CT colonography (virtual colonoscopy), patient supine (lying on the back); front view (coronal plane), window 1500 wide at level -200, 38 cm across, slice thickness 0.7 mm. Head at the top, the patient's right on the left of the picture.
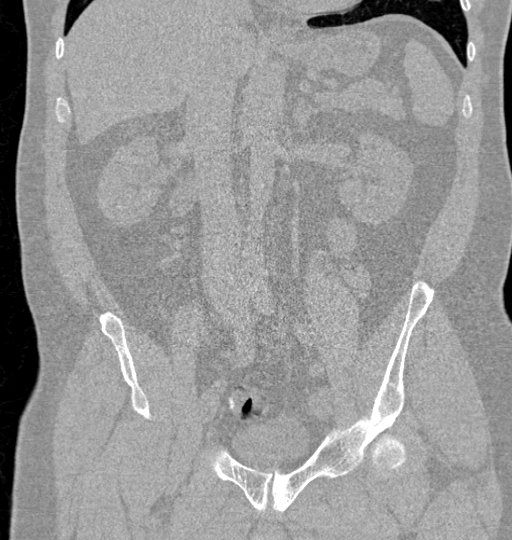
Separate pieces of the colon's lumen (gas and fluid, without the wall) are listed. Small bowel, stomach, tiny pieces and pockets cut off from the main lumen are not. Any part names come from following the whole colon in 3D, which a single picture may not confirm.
Boxes give (left top right bottom), outlines (x y x y ...) and points (x y), in pixels.
The open lumen of the colon shows in one place.
Colonic loop, near the midline, at (242 399 251 413): 0.6 cm wide, filled with gas.